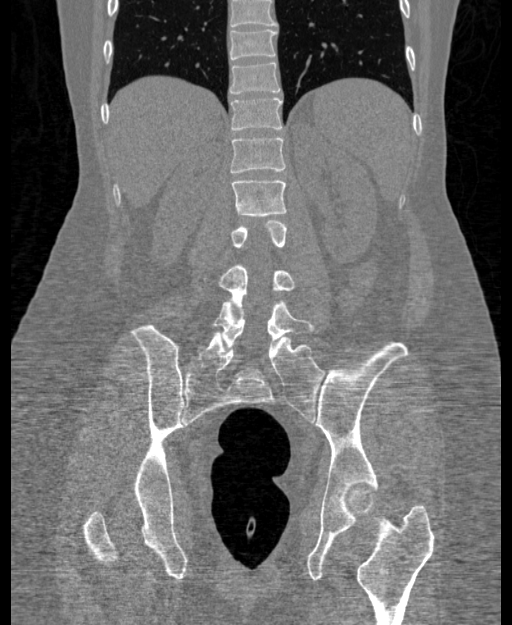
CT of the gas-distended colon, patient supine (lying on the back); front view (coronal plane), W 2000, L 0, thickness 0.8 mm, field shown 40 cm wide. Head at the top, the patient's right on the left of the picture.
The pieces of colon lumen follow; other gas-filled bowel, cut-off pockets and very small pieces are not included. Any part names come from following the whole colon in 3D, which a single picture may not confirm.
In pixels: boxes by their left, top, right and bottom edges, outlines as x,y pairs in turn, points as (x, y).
The open lumen of the colon shows in one place.
Rectum near the sigmoid colon, near the midline, at (l=211, t=409, r=289, b=568): 5.7 cm wide, gas-filled, no fluid.